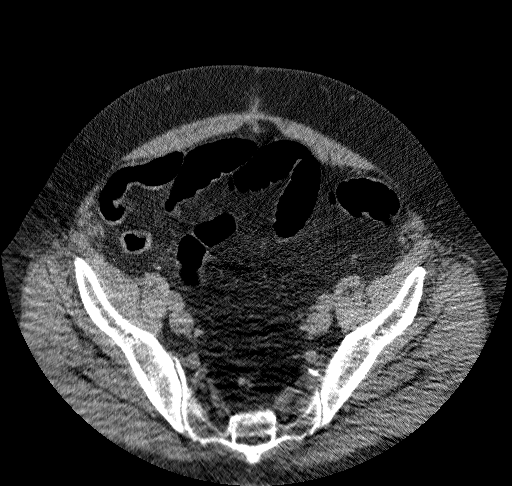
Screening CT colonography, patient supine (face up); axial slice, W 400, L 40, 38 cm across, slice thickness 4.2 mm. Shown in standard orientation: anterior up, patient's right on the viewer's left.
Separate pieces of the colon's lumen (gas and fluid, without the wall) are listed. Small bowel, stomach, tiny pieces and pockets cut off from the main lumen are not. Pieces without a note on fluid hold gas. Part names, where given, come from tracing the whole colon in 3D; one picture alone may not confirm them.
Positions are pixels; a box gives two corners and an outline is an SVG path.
Height: about 10 cm below the top of the iliac crests. Colon lumen: 3 pieces.
1. Colonic loop, on the patient's right: x1=180 y1=237 x2=203 y2=265; 1.5 cm wide.
2. Colonic loop, on the patient's right: outline M225 216L228 218L230 217L232 222V228L229 233L222 236L219 240L209 244L204 241L197 233L196 234L198 227L203 226L205 224H211L217 219L222 217L223 218Z; 1.4 cm wide.
3. Colonic loop, on the patient's left: x1=337 y1=179 x2=396 y2=219; 2.2 cm wide.